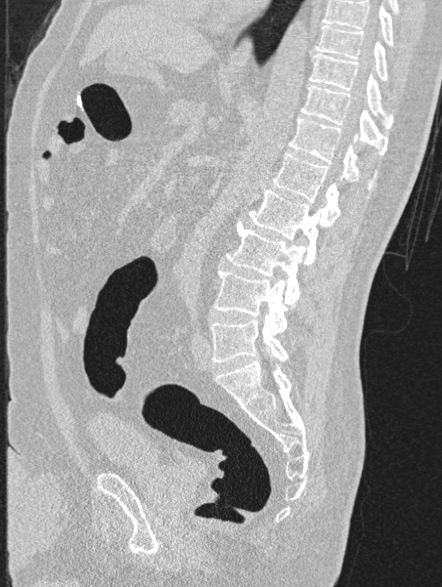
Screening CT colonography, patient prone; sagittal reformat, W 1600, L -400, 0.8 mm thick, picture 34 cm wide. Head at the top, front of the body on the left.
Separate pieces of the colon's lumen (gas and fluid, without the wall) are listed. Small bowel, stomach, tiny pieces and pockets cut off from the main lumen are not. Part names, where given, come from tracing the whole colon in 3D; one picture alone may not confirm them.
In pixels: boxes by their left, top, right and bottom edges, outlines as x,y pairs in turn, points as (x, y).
The plane lies in the midline. Colon lumen: 3 pieces.
1. Transverse colon: (l=77, t=84, r=130, b=139); 2.8 cm wide; under 5% fluid, contrast-tagged, about 1780 HU, up to 5 mm deep, fluid at (l=77, t=95, r=82, b=106).
2. Sigmoid colon: outline (141,257,153,262,156,281,138,302,129,321,123,356,119,354,114,360,123,371,124,380,109,396,93,386,85,369,87,329,98,295,110,276); 3.1 cm wide; gas only.
3. Rectum near the sigmoid colon: outline (164,385,180,386,191,392,200,405,222,414,249,439,249,445,262,460,268,474,269,494,258,510,232,506,243,517,242,521,196,514,202,505,218,504,220,493,212,485,216,478,225,475,219,464,228,456,220,448,208,451,177,440,147,422,143,415,145,401); 3.8 cm wide; no fluid.